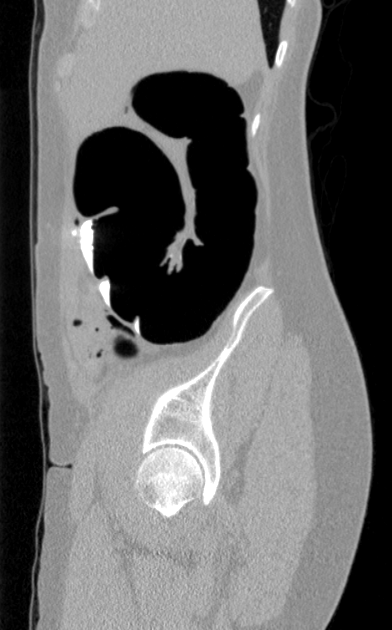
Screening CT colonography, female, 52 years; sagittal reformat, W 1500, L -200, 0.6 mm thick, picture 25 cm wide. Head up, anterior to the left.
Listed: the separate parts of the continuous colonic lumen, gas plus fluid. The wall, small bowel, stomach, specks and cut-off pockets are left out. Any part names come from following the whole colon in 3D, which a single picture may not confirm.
Pixels: a box is [left, top, right, bottom], an outline [x, y, x, y, ...], a point [x, y].
The fluid lies against the anterior wall of the bowel, so the patient is prone (lying on the front).
The plane lies 9 cm right of the midline. 2 separate pieces of colon lumen.
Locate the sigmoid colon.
[117, 341, 134, 354], 0.8 cm wide, gas-filled, no fluid.
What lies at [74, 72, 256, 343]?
Stretch from the hepatic flexure to the cecum, 5.0 cm wide, a little fluid, contrast-tagged, about 1310 HU, up to 11 mm deep, fluid at [79, 220, 95, 272] and [99, 280, 112, 304].